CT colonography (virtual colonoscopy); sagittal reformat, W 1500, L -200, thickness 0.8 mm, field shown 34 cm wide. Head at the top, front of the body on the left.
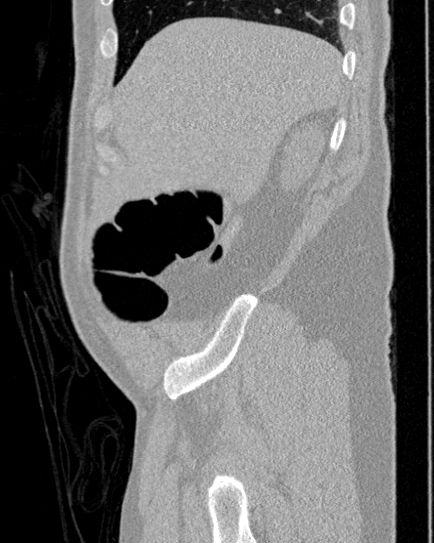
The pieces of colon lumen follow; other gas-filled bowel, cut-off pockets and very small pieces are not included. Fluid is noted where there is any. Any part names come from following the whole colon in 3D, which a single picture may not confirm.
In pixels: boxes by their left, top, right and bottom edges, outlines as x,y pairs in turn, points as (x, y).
Patient supine (lying on the back): fluid settles along the back wall.
The plane lies 10 cm right of the midline. 3 separate pieces of colon lumen.
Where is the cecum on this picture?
Stretch from the ascending colon to the cecum, (l=93, t=192, r=233, b=276), 4.6 cm wide, fluid fills about 5%, untagged (40 HU), up to 10 mm deep, fluid at (l=221, t=194, r=233, b=218) and (l=211, t=223, r=218, b=233); (l=95, t=272, r=167, b=321), 3.4 cm wide; (l=211, t=245, r=221, b=260), 0.5 cm wide.